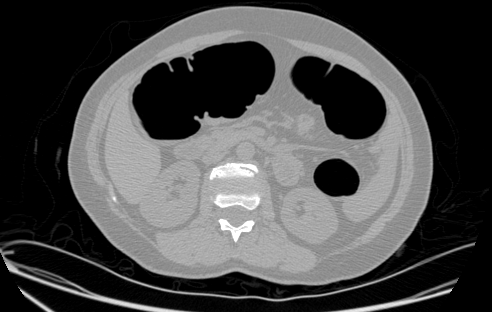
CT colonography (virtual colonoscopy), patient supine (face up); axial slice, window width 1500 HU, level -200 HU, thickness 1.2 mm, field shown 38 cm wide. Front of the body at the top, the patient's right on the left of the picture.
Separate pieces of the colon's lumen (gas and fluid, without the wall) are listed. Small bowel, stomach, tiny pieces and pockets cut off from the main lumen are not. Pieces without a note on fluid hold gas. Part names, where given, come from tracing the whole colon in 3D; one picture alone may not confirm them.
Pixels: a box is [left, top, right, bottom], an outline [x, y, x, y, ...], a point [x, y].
Level: about 9 cm above the top of the iliac crests. Colon lumen: 3 pieces.
Right colic (hepatic) flexure, on the patient's right, at [133, 42, 274, 138]: 5.2 cm wide. Transverse colon, on the patient's left, at outline [303, 57, 329, 63, 325, 76, 339, 65, 370, 83, 384, 102, 385, 114, 380, 126, 362, 138, 350, 138, 330, 129, 322, 105, 306, 97, 293, 81, 293, 68]: 4.5 cm wide. Descending colon, on the patient's left, at [314, 159, 358, 195]: 2.8 cm wide.